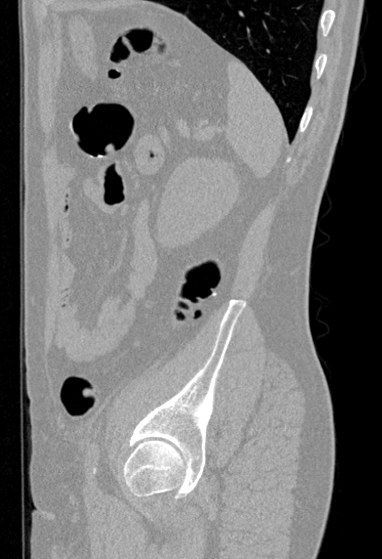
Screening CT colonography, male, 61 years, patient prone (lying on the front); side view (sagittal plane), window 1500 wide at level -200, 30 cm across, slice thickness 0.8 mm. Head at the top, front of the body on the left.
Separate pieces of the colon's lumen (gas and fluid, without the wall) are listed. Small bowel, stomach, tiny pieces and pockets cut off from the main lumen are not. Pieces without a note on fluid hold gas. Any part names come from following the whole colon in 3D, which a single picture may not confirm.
In pixels: boxes by their left, top, right and bottom edges, outlines as x,y pairs in turn, points as (x, y).
The plane lies 8 cm left of the midline. Colon lumen: 5 pieces.
1. Sigmoid colon: (l=61, t=377, r=93, b=415); 1.6 cm wide.
2. Transverse colon: (l=73, t=104, r=133, b=156); 3.1 cm wide; gas-filled; some tagged residue lies along the wall.
3. Splenic flexure: outline (120,37,120,41,126,47,128,54,124,58,120,58,116,61,111,59,111,54,114,51,114,46); 1.1 cm wide.
4. Splenic flexure: (l=126, t=30, r=152, b=51); 1.6 cm wide.
5. Descending colon near the sigmoid colon: (l=182, t=262, r=219, b=301); 2.0 cm wide.